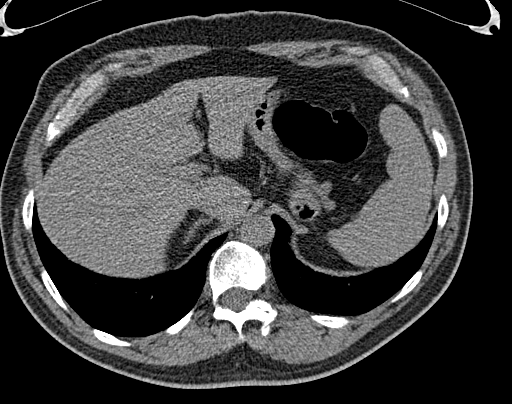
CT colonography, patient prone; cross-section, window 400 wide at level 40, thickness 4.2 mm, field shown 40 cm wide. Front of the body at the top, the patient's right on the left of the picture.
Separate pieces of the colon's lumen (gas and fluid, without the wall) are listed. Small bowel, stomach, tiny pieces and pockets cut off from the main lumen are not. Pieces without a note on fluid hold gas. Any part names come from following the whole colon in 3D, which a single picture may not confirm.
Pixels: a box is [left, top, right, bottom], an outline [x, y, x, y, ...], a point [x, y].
Height: about 15 cm above the iliac crests. The open lumen of the colon shows in one place.
Left colic (splenic) flexure, on the patient's left, at [274, 102, 365, 160]: 3.6 cm wide.